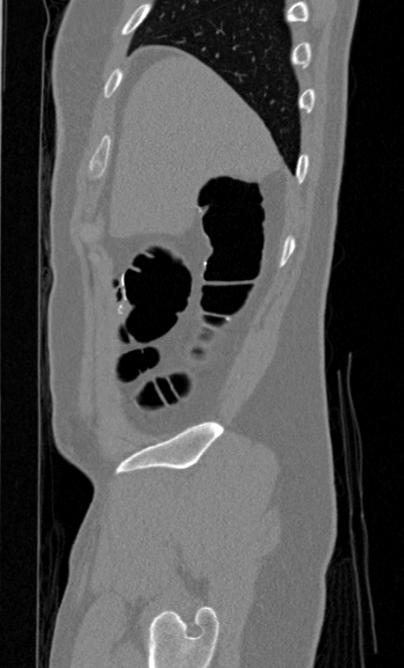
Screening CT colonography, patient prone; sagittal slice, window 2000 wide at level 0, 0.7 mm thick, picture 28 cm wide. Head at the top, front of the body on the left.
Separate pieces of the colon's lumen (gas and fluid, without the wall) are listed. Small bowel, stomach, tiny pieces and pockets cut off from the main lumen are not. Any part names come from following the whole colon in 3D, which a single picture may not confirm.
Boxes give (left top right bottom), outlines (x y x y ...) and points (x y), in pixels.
The plane lies 12 cm right of the midline. 6 separate pieces of colon lumen.
| Part | Place | Width | Content |
| --- | --- | --- | --- |
| transverse colon | (125 248 190 342) | 3.7 cm | no fluid |
| cecum-ascending junction | outline (149 382 153 384 153 388 162 404 148 405 141 404 139 402 141 392 144 390) | 1.1 cm | no fluid |
| ascending colon near the cecum | (157 379 176 403) | 0.7 cm | no fluid |
| ascending colon | (171 375 187 394) | 0.9 cm | gas-filled, no fluid |
| right colic (hepatic) flexure running into the ascending colon | (199 177 263 280) | 3.9 cm | gas-filled, no fluid |
| ascending colon | (201 285 251 314) | 1.9 cm | gas only |